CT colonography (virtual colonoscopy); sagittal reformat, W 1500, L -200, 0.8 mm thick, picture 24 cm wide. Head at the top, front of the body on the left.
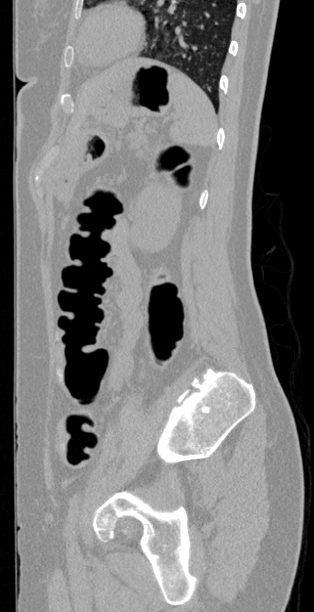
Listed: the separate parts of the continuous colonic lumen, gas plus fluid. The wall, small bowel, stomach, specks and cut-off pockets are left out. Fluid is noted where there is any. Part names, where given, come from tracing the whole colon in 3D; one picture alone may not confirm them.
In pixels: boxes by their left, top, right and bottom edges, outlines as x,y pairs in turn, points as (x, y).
Patient prone: fluid settles along the front wall.
The plane lies 6 cm left of the midline. Colon lumen: 5 pieces.
Sigmoid colon at outline (71,416,79,416,88,419,91,424,84,422,80,425,80,429,83,432,91,433,96,438,96,442,93,446,85,445,82,448,82,451,88,456,86,459,82,459,76,464,70,463,67,457,59,456,57,454,56,445,61,439,69,441,72,437,67,430,67,419): 1.7 cm wide, fluid fills about 15%, untagged (70 HU), up to 10 mm deep, fluid at (l=56, t=439, r=68, b=457). Transverse colon near the splenic flexure at outline (98,191,111,193,122,210,99,234,109,246,99,260,111,274,100,283,104,292,92,294,100,299,96,306,103,316,93,323,95,341,80,350,103,349,107,363,96,393,82,403,58,374,66,355,66,332,58,321,75,317,62,309,58,296,78,292,64,286,62,271,83,262,68,258,66,245,73,234,90,235,78,216,92,212,84,202): 3.2 cm wide, under 5% fluid, up to 7 mm deep, fluid at (l=58, t=356, r=66, b=388). Descending colon near the sigmoid colon at (l=149, t=283, r=183, b=359): 2.6 cm wide. Splenic flexure at (l=159, t=146, r=188, b=169): 1.4 cm wide. Descending colon running into the splenic flexure at (l=174, t=166, r=189, b=184): 0.9 cm wide.